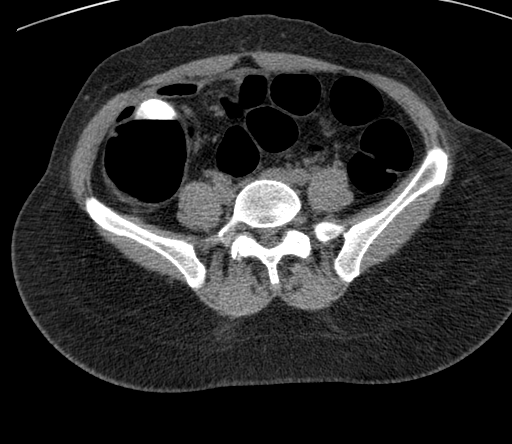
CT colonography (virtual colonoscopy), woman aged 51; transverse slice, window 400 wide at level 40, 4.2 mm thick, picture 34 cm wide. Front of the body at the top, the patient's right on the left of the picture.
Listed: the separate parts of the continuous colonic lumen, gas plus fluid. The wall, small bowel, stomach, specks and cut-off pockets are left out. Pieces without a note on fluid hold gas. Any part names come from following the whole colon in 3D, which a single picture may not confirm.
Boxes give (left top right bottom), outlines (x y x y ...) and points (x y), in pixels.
The fluid lies against the anterior wall of the bowel, so the patient is prone (lying on the front).
Level: about 2 cm below the top of the iliac crests. 6 separate pieces of colon lumen.
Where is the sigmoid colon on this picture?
Near the midline, (219 128 257 174), 2.4 cm wide; near the midline, (248 109 296 150), 2.4 cm wide; near the midline, (272 76 318 112), 2.4 cm wide; on the patient's left, (332 78 380 122), 2.8 cm wide.
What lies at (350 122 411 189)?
Junction of the sigmoid and descending colon, 2.3 cm wide.
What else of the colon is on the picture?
Cecum near the ascending colon, on the patient's right, (107 99 184 198), 4.6 cm wide, fluid fills about 15%, tagged bright, near 560 HU, up to 15 mm deep, fluid at (133 99 176 121).